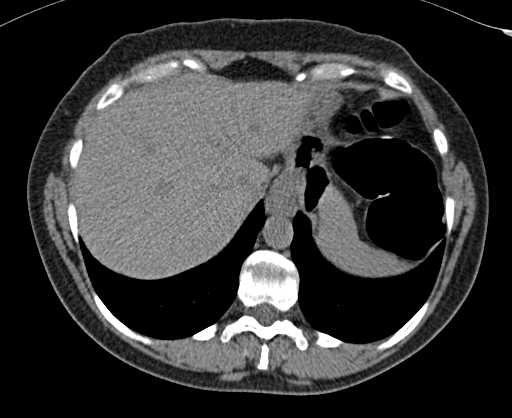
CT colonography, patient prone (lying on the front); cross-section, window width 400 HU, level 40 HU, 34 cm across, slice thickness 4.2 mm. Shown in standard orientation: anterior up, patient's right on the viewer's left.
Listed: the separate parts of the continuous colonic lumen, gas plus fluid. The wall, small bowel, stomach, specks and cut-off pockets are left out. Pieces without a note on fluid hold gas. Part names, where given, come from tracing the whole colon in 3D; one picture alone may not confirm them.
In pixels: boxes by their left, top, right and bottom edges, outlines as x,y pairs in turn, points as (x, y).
Level: about 18 cm above the top of the iliac crests. 2 separate pieces of colon lumen.
1. Colonic loop, on the patient's left: (l=338, t=140, r=442, b=257); 4.1 cm wide.
2. Colonic loop, on the patient's left: (l=375, t=104, r=400, b=124); 1.2 cm wide.
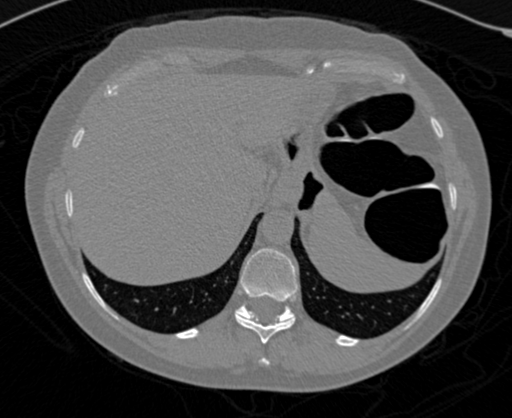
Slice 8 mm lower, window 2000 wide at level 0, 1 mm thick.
Colon lumen: 3 pieces.
1. Colonic loop, on the patient's left: (l=321, t=140, r=433, b=196); 3.4 cm wide; gas, with bright residue at its wall.
2. Colonic loop, on the patient's left: outline (393,94,405,94,413,103,412,113,399,126,375,132,364,120,361,120,367,133,356,138,349,134,343,124,335,122,343,134,328,135,327,126,344,110,373,97); 2.3 cm wide.
3. Colonic loop, on the patient's left: (l=365, t=189, r=447, b=262); 4.4 cm wide; gas-filled; some tagged residue lies along the wall.
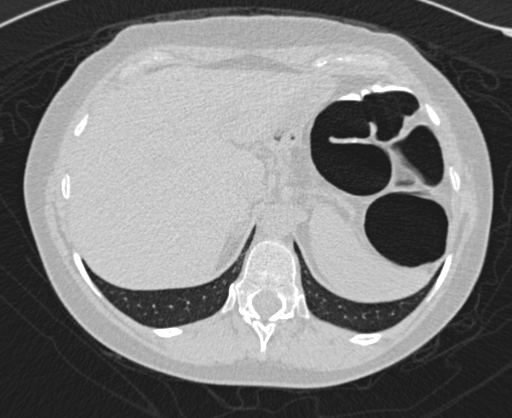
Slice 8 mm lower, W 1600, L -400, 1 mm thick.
Colon lumen: 3 pieces.
1. Colonic loop, on the patient's left: outline (375,85,409,89,417,107,411,114,401,115,401,126,389,139,378,139,378,127,371,120,367,122,369,132,365,137,327,138,332,144,373,145,388,157,390,175,386,184,370,194,354,194,320,173,312,157,311,132,317,116,328,106); 3.3 cm wide; about 5% fluid, tagged (560 HU), fluid at (l=339, t=85, r=410, b=101).
2. Colonic loop, on the patient's left: (l=365, t=193, r=447, b=266); 4.5 cm wide.
3. Colonic loop, on the patient's left: outline (418,126,426,127,431,132,440,150,442,174,440,180,435,184,426,182,419,170,408,161,400,148,395,145,404,140); 2.3 cm wide.